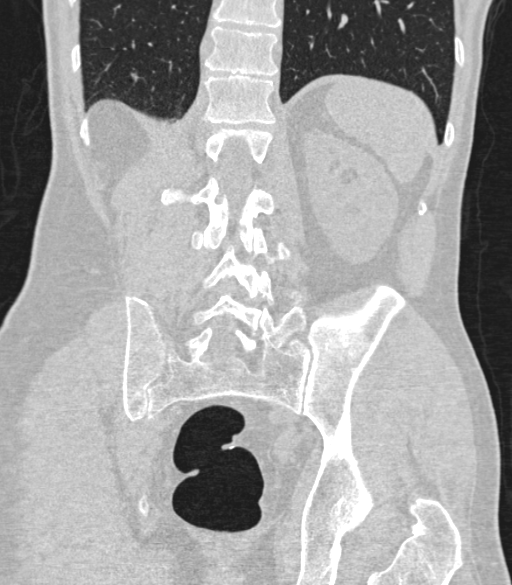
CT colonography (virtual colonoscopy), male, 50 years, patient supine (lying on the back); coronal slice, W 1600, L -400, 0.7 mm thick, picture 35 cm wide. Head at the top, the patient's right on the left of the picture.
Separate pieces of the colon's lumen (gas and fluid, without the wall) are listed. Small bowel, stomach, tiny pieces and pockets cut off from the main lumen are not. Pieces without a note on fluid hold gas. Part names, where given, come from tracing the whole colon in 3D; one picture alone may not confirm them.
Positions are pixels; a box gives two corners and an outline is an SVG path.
The open lumen of the colon shows in one place.
1. Rectum near the sigmoid colon: x1=173 y1=406 x2=262 y2=530; 4.6 cm wide.